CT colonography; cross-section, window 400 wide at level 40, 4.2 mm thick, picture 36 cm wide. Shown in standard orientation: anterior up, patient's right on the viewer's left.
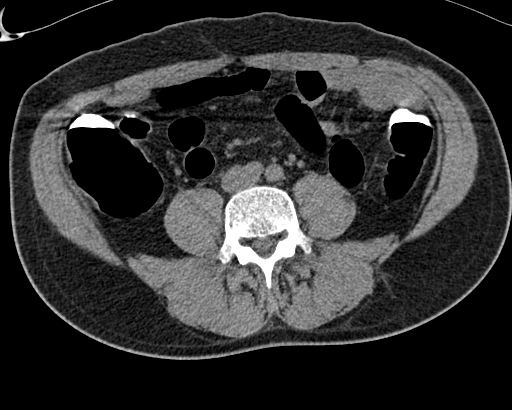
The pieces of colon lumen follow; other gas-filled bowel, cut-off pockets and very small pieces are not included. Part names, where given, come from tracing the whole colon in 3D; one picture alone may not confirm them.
Positions are pixels; a box gives two corners and an outline is an SVG path.
Position: prone (face down), as the fluid layers on the anterior side.
The slice lies about 1 cm above the top of the iliac crests. Colon lumen: 3 pieces.
Cecum, on the patient's right, at outline M87 114L112 124L117 136L155 171L161 188L145 209L134 214L110 213L80 185L72 168L76 162L68 134L72 123Z: 4.3 cm wide, about 10% fluid, tagged bright, near 1560 HU, up to 12 mm deep, fluid at x1=70 y1=114 x2=113 y2=130. Descending colon, on the patient's left, at outline M399 158L416 160L420 163L417 166L415 174L408 180L409 185L403 191L393 194L387 188L385 181L387 177L396 176L389 170V166L392 161H398L400 159Z: 1.5 cm wide, filled with gas. Descending colon, on the patient's left, at x1=391 y1=109 x2=430 y2=157: 2.5 cm wide, 30% of it is fluid, tagged (1120 HU), up to 14 mm deep, fluid at x1=392 y1=109 x2=429 y2=128.
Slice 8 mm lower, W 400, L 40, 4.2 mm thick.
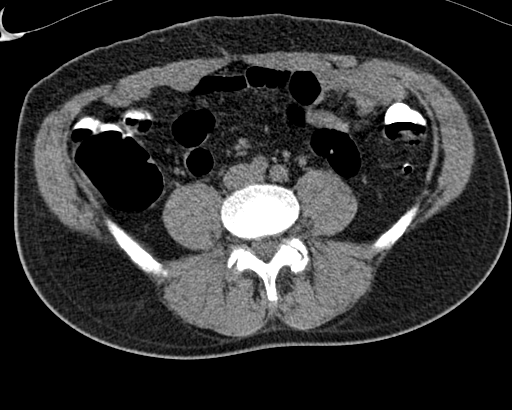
2 separate pieces of colon lumen.
Cecum, on the patient's right, at outline M85 119L92 120L96 129L116 126L121 142L129 138L147 155L144 162L155 167L161 182L160 191L147 205L137 208L115 204L78 163L81 147L100 136L89 129L76 136V125Z: 3.8 cm wide, fluid fills about 10%, tagged (700 HU), fluid at x1=75 y1=119 x2=119 y2=135. Junction of the sigmoid and descending colon, on the patient's left, at outline M397 103L404 104L413 111L415 113L416 121L413 123V127H401L393 129V135L390 136L388 134L390 124L387 123V113L390 107Z: 1.7 cm wide, about 75% fluid, tagged (1310 HU), up to 16 mm deep, fluid at x1=387 y1=103 x2=416 y2=125.
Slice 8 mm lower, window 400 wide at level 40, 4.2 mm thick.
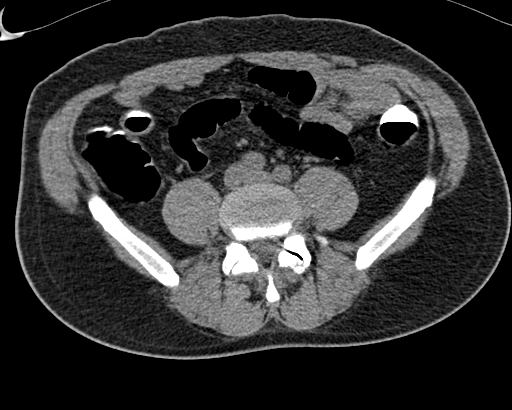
The open lumen of the colon shows in 2 places.
Cecum, on the patient's right, at outline M98 132L101 140L107 141L119 136L127 144L137 145L148 157L141 167H151L156 173L158 182L152 194L144 198H131L116 190L105 179L85 155L93 153L91 146Z: 2.9 cm wide, gas, with bright residue at its wall. Junction of the sigmoid and descending colon, on the patient's left, at x1=381 y1=105 x2=415 y2=142: 2.0 cm wide, fluid fills about 50%, tagged (1300 HU), up to 14 mm deep, fluid at x1=381 y1=105 x2=415 y2=124.